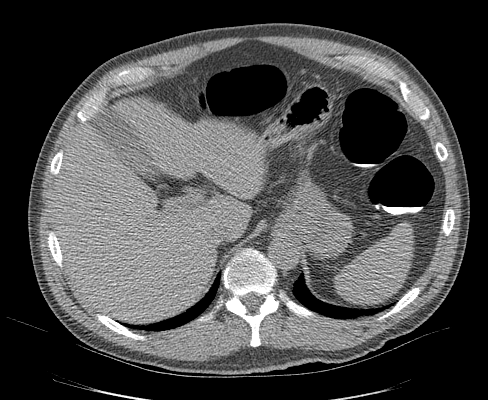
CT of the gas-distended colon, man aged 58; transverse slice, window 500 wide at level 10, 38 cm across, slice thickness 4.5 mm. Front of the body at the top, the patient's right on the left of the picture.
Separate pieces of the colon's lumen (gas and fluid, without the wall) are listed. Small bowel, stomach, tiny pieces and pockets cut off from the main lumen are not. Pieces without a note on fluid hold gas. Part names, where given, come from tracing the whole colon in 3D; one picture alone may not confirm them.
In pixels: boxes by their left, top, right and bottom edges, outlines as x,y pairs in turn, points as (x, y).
The fluid lies against the posterior wall of the bowel, so the patient is supine.
Level: about 19 cm above the top of the iliac crests. Colon lumen: 3 pieces.
Transverse colon, near the midline, at (l=207, t=66, r=285, b=113): 3.4 cm wide. Transverse colon near the splenic flexure, on the patient's left, at (l=340, t=90, r=405, b=162): 4.5 cm wide, gas, with bright residue at its wall. Descending colon running into the splenic flexure, on the patient's left, at (l=371, t=157, r=432, b=213): 4.1 cm wide, 10% of it is fluid, tagged (920 HU), up to 9 mm deep, fluid at (l=381, t=203, r=422, b=213).
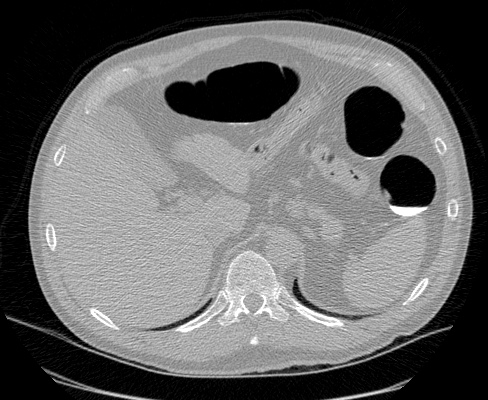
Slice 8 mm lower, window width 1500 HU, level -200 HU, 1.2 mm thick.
Colon lumen: 3 pieces.
Transverse colon, across the midline, at (l=165, t=62, r=298, b=124): 4.5 cm wide. Transverse colon near the splenic flexure, on the patient's left, at (l=345, t=87, r=404, b=156): 4.3 cm wide. Descending colon near the splenic flexure, on the patient's left, at (l=380, t=155, r=434, b=215): 3.5 cm wide, fluid fills about 10%, tagged bright, near 1290 HU, up to 9 mm deep, fluid at (l=391, t=205, r=427, b=215).
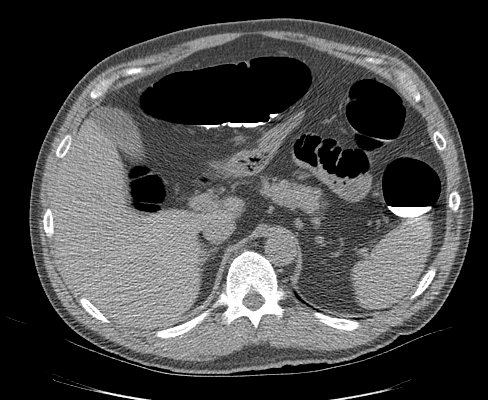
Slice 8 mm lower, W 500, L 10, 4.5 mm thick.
The open lumen of the colon shows in 5 places.
Transverse colon running into the right colic (hepatic) flexure, on the patient's right, at (l=135, t=176, r=162, b=201): 1.9 cm wide. Transverse colon, across the midline, at (l=144, t=58, r=309, b=128): 4.7 cm wide, a little fluid, contrast-tagged, about 940 HU, up to 5 mm deep, fluid at (l=218, t=121, r=261, b=126) and (l=202, t=124, r=215, b=128). Transverse colon, on the patient's left, at (l=347, t=81, r=404, b=138): 3.4 cm wide. Transverse colon near the splenic flexure, on the patient's left, at (l=359, t=137, r=376, b=146): 0.5 cm wide. Descending colon near the splenic flexure, on the patient's left, at (l=383, t=159, r=439, b=216): 4.2 cm wide, fluid fills about 15%, tagged (1300 HU), up to 10 mm deep, fluid at (l=389, t=204, r=431, b=216).